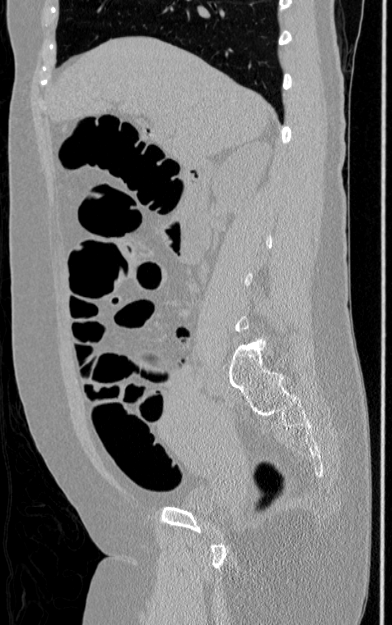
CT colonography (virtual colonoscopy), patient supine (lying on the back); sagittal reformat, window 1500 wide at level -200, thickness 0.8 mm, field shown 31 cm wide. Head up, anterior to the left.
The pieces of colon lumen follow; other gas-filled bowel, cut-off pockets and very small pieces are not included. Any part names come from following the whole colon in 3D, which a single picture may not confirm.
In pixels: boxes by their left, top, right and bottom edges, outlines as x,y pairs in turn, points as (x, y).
The plane lies 4 cm right of the midline. The open lumen of the colon shows in 5 places.
1. Hepatic flexure running into the ascending colon: outline (103,115,118,119,119,132,122,123,135,129,138,139,133,146,144,143,141,155,150,145,158,147,164,155,155,161,157,166,167,159,178,165,178,172,169,178,177,178,182,189,177,203,168,212,159,213,160,206,150,209,153,199,142,204,138,190,130,189,108,168,96,163,68,168,62,163,59,151,81,120,94,118,97,127); 3.1 cm wide; gas-filled, no fluid.
2. Cecum: (l=68, t=241, r=127, b=297); 3.6 cm wide; no fluid.
3. Transverse colon: (l=78, t=184, r=141, b=236); 3.2 cm wide; filled with gas.
4. Sigmoid colon: outline (107,403,119,403,127,415,136,416,147,426,153,435,151,445,159,444,171,460,170,466,177,466,181,477,176,486,170,490,151,490,135,482,120,468,106,449,92,418,95,407); 3.5 cm wide; filled with gas.
5. Rectum: outline (263,464,265,465,268,465,269,466,271,466,272,468,275,471,276,471,278,475,279,476,280,475,281,476,280,478,281,481,279,482,279,486,280,487,279,486,277,487,279,489,279,490,278,488,277,490,272,494,272,497,270,499,270,500,266,503,266,505,264,502,263,504,261,504,261,503,263,501,262,500,262,498,263,498,266,495,266,493,264,492,263,489,261,488,260,486,259,486,259,484,257,482,257,479,255,477,256,475,255,474,257,472,258,467,260,466,259,465,262,465); 1.7 cm wide; gas-filled, no fluid.